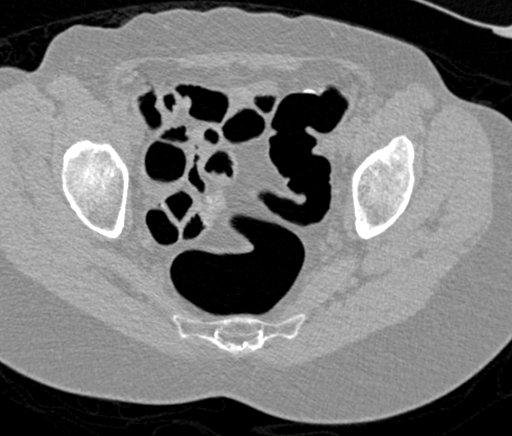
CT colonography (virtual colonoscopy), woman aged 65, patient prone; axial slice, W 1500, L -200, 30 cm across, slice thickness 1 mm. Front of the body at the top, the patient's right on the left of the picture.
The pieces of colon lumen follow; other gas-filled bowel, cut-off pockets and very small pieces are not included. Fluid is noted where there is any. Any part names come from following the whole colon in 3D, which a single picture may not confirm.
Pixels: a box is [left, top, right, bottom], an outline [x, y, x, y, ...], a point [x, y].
Height: about 10 cm below the top of the iliac crests. The open lumen of the colon shows in 2 places.
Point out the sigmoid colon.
On the patient's left, outline [331, 88, 346, 102, 338, 121, 328, 131, 311, 125, 303, 129, 315, 140, 311, 154, 323, 157, 329, 164, 328, 208, 318, 221, 303, 224, 273, 211, 261, 195, 268, 193, 296, 205, 307, 200, 303, 192, 291, 189, 290, 177, 279, 171, 270, 156, 270, 138, 278, 132, 272, 122, 287, 96, 319, 97], 2.3 cm wide.
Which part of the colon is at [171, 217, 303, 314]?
Rectum near the sigmoid colon, 3.5 cm wide.